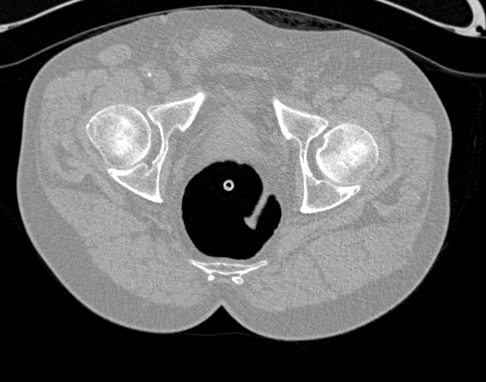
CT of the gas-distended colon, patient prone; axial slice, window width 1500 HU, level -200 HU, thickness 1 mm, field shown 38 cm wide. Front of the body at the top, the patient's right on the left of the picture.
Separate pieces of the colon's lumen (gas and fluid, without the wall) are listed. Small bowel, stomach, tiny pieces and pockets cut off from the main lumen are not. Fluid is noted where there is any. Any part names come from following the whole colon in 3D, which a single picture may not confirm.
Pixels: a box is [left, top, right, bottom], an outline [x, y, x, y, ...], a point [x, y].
The slice lies about 14 cm below the top of the iliac crests. Colon lumen: one piece.
Rectum, near the midline, at [182, 161, 280, 258]: 5.0 cm wide.